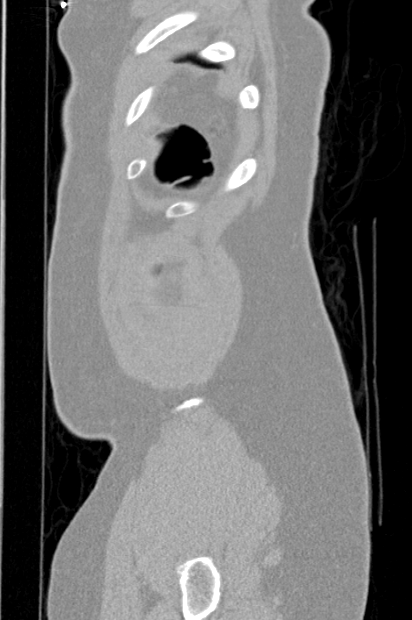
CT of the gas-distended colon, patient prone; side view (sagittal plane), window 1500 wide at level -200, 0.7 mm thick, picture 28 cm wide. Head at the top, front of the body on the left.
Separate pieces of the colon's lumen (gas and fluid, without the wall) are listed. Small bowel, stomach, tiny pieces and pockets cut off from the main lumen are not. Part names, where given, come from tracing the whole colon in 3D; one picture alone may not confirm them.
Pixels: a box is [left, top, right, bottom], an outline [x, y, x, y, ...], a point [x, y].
The plane lies 13 cm left of the midline. Colon lumen: one piece.
1. Colonic loop: [156, 126, 212, 185]; 2.8 cm wide; gas-filled, no fluid.